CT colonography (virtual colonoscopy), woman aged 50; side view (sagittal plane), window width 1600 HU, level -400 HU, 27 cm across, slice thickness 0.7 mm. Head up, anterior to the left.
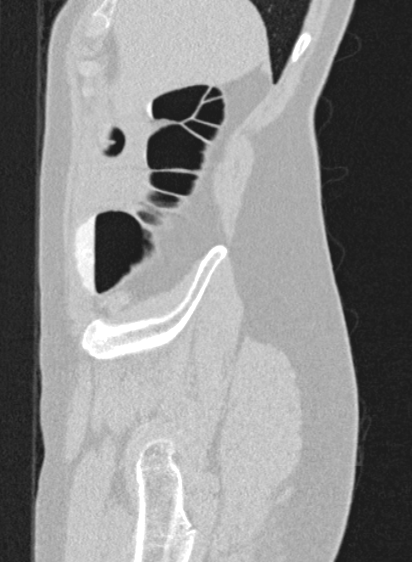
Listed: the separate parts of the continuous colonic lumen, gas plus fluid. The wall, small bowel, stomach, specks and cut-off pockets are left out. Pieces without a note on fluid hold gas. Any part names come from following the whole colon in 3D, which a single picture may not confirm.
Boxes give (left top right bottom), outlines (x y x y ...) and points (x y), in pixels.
Patient prone (lying on the front): fluid settles along the front wall.
The plane lies 12 cm right of the midline. Colon lumen: 7 pieces.
Cecum-ascending junction at (74 212 149 293): 4.0 cm wide, about 30% fluid, contrast-tagged, about 320 HU, up to 16 mm deep, fluid at (74 215 97 293). Ascending colon at (142 125 203 169): 2.7 cm wide, almost all gas. Ascending colon at (151 172 195 194): 1.3 cm wide. Hepatic flexure at outline (197 85 207 87 189 116 180 121 166 117 154 117 153 102 158 97 168 92): 1.9 cm wide. Ascending colon at (153 192 176 203): 0.5 cm wide. Ascending colon near the hepatic flexure at (185 120 215 139): 0.7 cm wide. Hepatic flexure running into the ascending colon at (196 99 223 123): 1.3 cm wide.